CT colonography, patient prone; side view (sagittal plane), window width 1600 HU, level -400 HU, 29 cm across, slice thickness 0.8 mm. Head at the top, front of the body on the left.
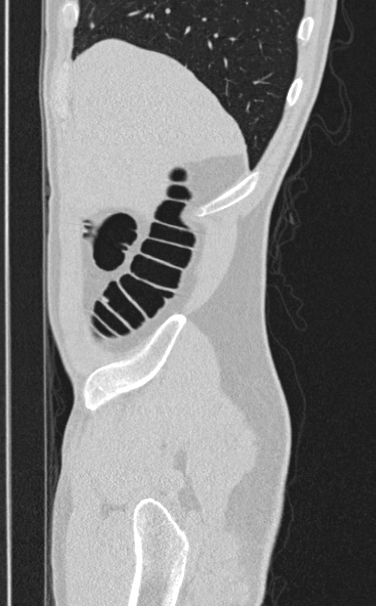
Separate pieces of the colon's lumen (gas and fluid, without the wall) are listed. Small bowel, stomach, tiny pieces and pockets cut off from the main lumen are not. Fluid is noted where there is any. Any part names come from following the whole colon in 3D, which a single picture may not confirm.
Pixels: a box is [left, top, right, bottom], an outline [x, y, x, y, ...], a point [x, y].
The plane lies 12 cm right of the midline. 11 separate pieces of colon lumen.
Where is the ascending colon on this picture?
Ascending colon near the cecum, outline [125, 274, 129, 274, 135, 279, 140, 280, 155, 289, 170, 292, 172, 294, 170, 297, 163, 296, 162, 305, 152, 316, 149, 316, 122, 286, 120, 279], 1.8 cm wide; outline [137, 255, 179, 270, 176, 287, 173, 288, 156, 284, 132, 271, 131, 264, 134, 257], 1.6 cm wide; outline [146, 240, 187, 249, 190, 251, 189, 259, 182, 267, 145, 253, 141, 250, 141, 248, 142, 244], 1.4 cm wide; outline [152, 223, 158, 223, 178, 229, 180, 231, 187, 231, 191, 233, 194, 239, 192, 246, 151, 236, 149, 234, 151, 231], 1.1 cm wide; outline [165, 201, 172, 201, 184, 204, 179, 212, 178, 218, 186, 227, 168, 223, 156, 218, 155, 215, 158, 208], 1.6 cm wide; [168, 185, 189, 199], 1.1 cm wide; hepatic flexure running into the ascending colon, [171, 170, 184, 180], 0.9 cm wide.
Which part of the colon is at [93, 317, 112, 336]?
Cecum, 0.5 cm wide.
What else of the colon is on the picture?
Transverse colon, [94, 213, 136, 269], 2.3 cm wide.
Cecum near the ascending colon, outline [97, 301, 113, 314, 123, 324, 128, 330, 128, 332, 120, 334, 111, 328, 94, 310], 0.9 cm wide.
Cecum near the ascending colon, outline [111, 282, 115, 282, 116, 286, 126, 299, 140, 312, 143, 317, 136, 328, 133, 328, 131, 324, 108, 303, 110, 300, 104, 295, 104, 292], 1.3 cm wide.